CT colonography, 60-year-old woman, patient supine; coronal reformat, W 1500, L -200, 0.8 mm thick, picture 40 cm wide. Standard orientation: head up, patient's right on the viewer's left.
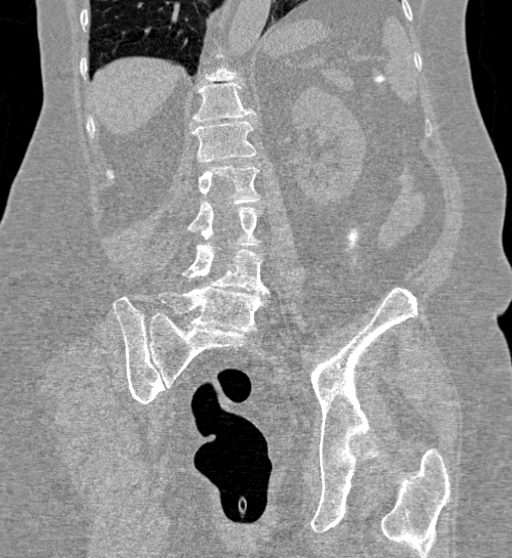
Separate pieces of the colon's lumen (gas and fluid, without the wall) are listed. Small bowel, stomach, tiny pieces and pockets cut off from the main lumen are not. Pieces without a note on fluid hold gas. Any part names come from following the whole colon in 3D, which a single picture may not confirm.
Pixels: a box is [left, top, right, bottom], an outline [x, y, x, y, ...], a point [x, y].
2 separate pieces of colon lumen.
1. Rectum, near the midline: outline [205, 384, 212, 387, 222, 411, 251, 423, 266, 442, 271, 466, 266, 502, 253, 521, 229, 518, 220, 489, 195, 465, 199, 448, 217, 436, 203, 435, 192, 409, 193, 396]; 4.8 cm wide.
2. Upper rectum or lowest sigmoid colon, near the midline: [218, 370, 250, 401]; 2.1 cm wide.